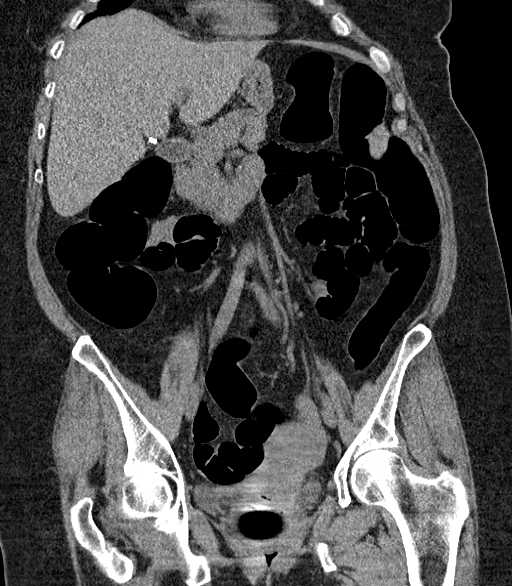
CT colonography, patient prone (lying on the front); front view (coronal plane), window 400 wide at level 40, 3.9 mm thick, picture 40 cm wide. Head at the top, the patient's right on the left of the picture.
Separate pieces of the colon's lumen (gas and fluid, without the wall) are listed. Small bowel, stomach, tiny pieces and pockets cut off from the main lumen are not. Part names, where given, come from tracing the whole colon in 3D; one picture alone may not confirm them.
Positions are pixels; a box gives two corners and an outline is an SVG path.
7 separate pieces of colon lumen.
1. Colonic loop, on the patient's right: outline M149 159L165 163L170 183L164 203L155 214L131 210L145 223L142 249L133 258H116L109 264L86 261L75 267L66 266L57 254L60 238L74 226L84 232L93 223L102 227L101 221L90 216L93 203L110 186L117 182L126 184L131 179L130 171Z; 3.5 cm wide; filled with gas.
2. Colonic loop, on the patient's right: x1=69 y1=266 x2=155 y2=327; 4.2 cm wide; no fluid.
3. Colonic loop, near the midline: outline M236 342L244 347L233 365L243 374L255 393L254 401L243 414L229 412L223 408L214 398L206 379L219 348Z; 2.9 cm wide; gas-filled, no fluid.
4. Rectum, near the midline: x1=246 y1=516 x2=273 y2=533; 1.3 cm wide; gas-filled, no fluid.
5. Colonic loop, on the patient's left: x1=281 y1=55 x2=331 y2=140; 3.1 cm wide; gas-filled, no fluid.
6. Colonic loop, on the patient's left: outline M358 66L374 74L384 89L382 115L362 136L367 160L370 164L382 162L392 138L406 145L424 173L437 212L436 230L429 238L416 240L405 234L403 228L409 225L394 216L390 198L379 188L371 165L354 162L344 152L340 140L343 83L348 71Z; 3.5 cm wide; gas-filled, no fluid.
7. Colonic loop, on the patient's left: outline M398 244L424 250L428 255V265L422 280L388 328L374 356L361 363L350 352L351 338L403 269L399 264H386L388 253Z; 2.2 cm wide; filled with gas.